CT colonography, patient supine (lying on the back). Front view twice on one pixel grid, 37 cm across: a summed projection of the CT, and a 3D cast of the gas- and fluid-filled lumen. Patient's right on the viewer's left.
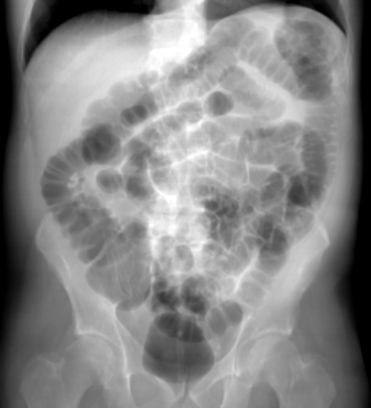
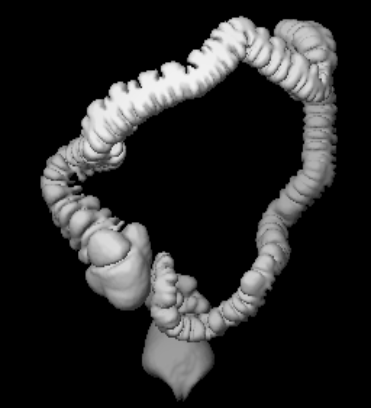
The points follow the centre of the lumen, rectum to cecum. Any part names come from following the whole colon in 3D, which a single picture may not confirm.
Boxes give (left top right bottom), outlines (x y x y ...) and points (x y), in pixels.
Rectum: (177 391) -> (163 361) -> (177 334) -> (189 318).
Upper rectum or lowest sigmoid colon: (189 318) -> (175 299) -> (160 292).
Sigmoid colon: (160 292) -> (189 289) -> (195 307) -> (161 293) -> (160 266) -> (165 280) -> (161 313) -> (185 330) -> (221 321) -> (249 301) -> (266 272) -> (272 262).
Junction of the sigmoid and descending colon: (272 262) -> (274 245) -> (276 215) -> (291 205).
Descending colon: (291 205) -> (316 178) -> (318 142) -> (318 103) -> (311 68) -> (303 54).
Splenic flexure: (303 54) -> (295 33) -> (317 54) -> (319 73).
Transverse colon: (319 73) -> (302 82) -> (272 62) -> (241 39) -> (218 60) -> (191 85) -> (153 96) -> (120 114) -> (99 141) -> (106 152) -> (105 150).
Hepatic flexure: (105 150) -> (76 161) -> (58 182).
Ascending colon: (58 182) -> (72 214).
Cecum-ascending junction: (72 214) -> (99 236).
Cecum: (99 236) -> (123 266).
Centerline length 155 cm. It holds 1,370 mL of gas and 70 mL of fluid. Widest in the cecum, 5.3 cm. The splenic flexure is 17 cm and the hepatic flexure 4 cm above the iliac crests.